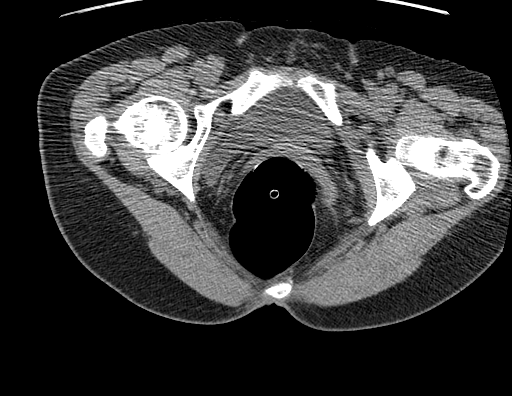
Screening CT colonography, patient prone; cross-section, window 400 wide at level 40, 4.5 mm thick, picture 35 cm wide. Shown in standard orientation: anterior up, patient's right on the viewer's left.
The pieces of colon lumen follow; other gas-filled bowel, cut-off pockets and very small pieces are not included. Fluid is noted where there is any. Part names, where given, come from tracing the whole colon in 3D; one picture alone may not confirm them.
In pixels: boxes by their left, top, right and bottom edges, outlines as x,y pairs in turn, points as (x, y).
Height: about 14 cm below the top of the iliac crests. One piece of colon lumen.
1. Rectum, near the midline: (l=232, t=159, r=313, b=274); 5.1 cm wide.